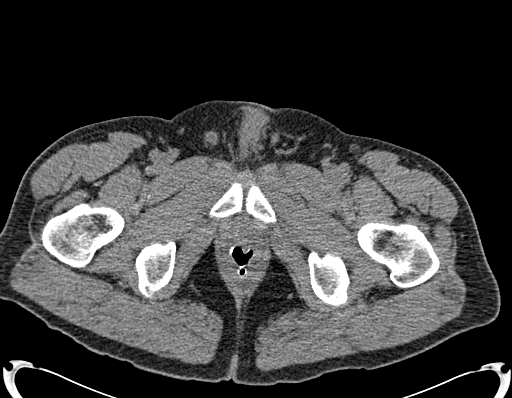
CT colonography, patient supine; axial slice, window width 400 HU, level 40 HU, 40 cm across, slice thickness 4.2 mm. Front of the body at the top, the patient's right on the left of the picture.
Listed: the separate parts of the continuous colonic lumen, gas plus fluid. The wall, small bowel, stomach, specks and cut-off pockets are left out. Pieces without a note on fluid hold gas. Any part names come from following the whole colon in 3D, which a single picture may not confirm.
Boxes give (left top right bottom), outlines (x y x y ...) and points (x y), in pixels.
Level: about 19 cm below the iliac crests. One piece of colon lumen.
1. Rectum, near the midline: (233 248 251 263); 0.7 cm wide; gas-filled; some tagged residue lies along the wall.